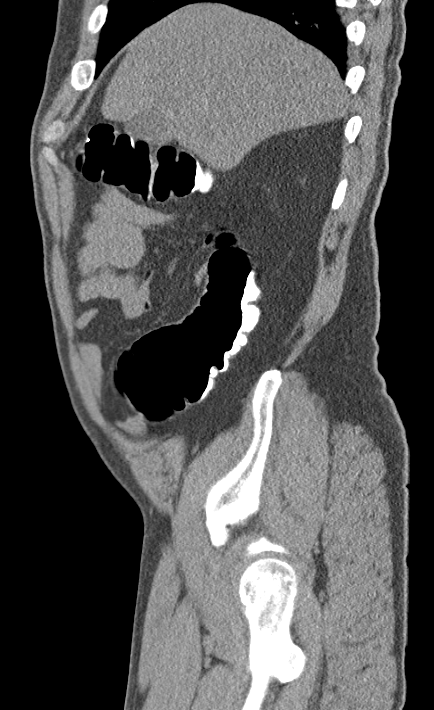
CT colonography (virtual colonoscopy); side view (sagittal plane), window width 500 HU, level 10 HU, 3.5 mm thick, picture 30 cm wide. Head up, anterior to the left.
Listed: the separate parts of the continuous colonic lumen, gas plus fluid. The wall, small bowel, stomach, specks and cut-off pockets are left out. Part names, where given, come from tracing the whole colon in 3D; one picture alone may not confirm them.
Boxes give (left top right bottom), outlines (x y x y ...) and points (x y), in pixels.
Position: supine, as the fluid layers on the back side.
The plane lies 10 cm right of the midline. The open lumen of the colon shows in 3 places.
1. Colonic loop: outline (102 124 111 127 111 148 117 146 121 135 126 135 132 150 140 142 146 147 148 176 144 194 128 188 125 181 106 181 104 166 99 168 96 180 89 179 84 174 87 163 86 145 91 140 89 134 95 126); 2.5 cm wide; gas, with bright residue at its wall.
2. Colonic loop: outline (233 249 240 251 252 272 258 294 246 304 258 309 257 320 250 330 242 332 245 343 227 358 225 369 215 363 210 365 216 374 205 396 191 400 184 394 180 398 182 407 177 409 169 404 169 413 152 417 131 400 119 370 120 358 127 354 136 362 135 342 163 328 179 328 192 316 209 293 211 257); 4.9 cm wide; 10% of it is fluid, tagged bright, near 740 HU, fluid at outline (249 272 252 272 252 280 254 286 258 290 258 294 246 304 258 309 257 320 250 330 242 332 246 340 245 343 240 345 238 351 227 358 227 367 221 368 223 365 223 352 231 347 232 341 240 326 241 312 239 303 246 276) and (199 366 216 396).
3. Colonic loop: (154 147 195 199); 1.8 cm wide; gas-filled; some tagged residue lies along the wall.